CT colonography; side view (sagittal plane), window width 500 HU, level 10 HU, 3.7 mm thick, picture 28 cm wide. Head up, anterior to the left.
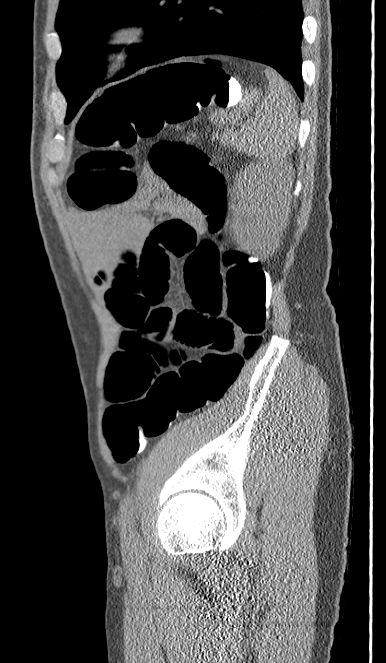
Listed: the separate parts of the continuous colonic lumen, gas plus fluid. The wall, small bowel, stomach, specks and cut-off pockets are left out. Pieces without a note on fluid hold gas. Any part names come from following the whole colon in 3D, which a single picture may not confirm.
Positions are pixels; a box gives two corners and an outline is an SVG path.
The fluid lies against the back wall of the bowel, so the patient is supine (face up).
The plane lies 9 cm left of the midline. Colon lumen: 7 pieces.
1. Transverse colon: x1=68 y1=171 x2=135 y2=209; 2.4 cm wide.
2. Transverse colon: outline M181 63L223 71L240 86V97L231 105H223L216 101L218 93L213 90L207 104L196 100L195 114L176 121L163 117L160 128L148 136H142L136 123L129 120L135 134L130 144H122L120 138L108 144H91L78 138L77 126L85 111L110 88Z; 3.8 cm wide; about 5% fluid, tagged (850 HU), up to 12 mm deep, fluid at x1=226 y1=78 x2=241 y2=105.
3. Transverse colon: x1=80 y1=152 x2=128 y2=165; 1.0 cm wide.
4. Sigmoid colon near the descending colon: outline M208 355H237L242 359L236 376L219 397L206 398L189 411L176 406L173 418L155 435H146L144 427L137 423L135 428L145 441L143 448L124 461L117 460L104 428L109 407L143 401L159 378L174 372L181 379L184 365L203 364Z; 2.7 cm wide; a little fluid, contrast-tagged, about 720 HU, up to 8 mm deep, fluid at x1=135 y1=433 x2=145 y2=452.
5. Descending colon: outline M161 142L190 146L200 152L208 159L206 164L221 179L224 197L222 222L215 231L210 228L208 219L212 213L204 212L195 201L171 187L152 166L150 153Z; 3.1 cm wide.
6. Descending colon: x1=226 y1=253 x2=271 y2=331; 3.1 cm wide; 10% of it is fluid, tagged bright, near 710 HU, up to 7 mm deep, fluid at x1=263 y1=271 x2=271 y2=309.
7. Junction of the sigmoid and descending colon: x1=245 y1=338 x2=259 y2=356; 0.8 cm wide.